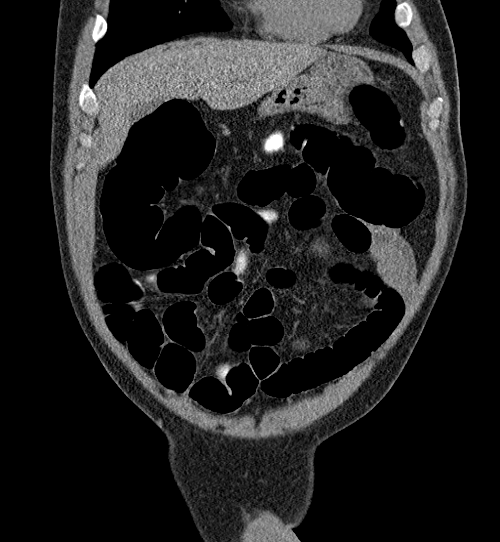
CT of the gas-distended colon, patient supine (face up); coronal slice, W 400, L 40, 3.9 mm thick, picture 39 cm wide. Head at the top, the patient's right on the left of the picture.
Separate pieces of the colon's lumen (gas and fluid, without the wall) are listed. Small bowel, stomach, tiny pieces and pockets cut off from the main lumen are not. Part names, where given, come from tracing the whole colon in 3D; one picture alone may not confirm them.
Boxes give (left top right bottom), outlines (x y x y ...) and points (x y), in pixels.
5 separate pieces of colon lumen.
1. Cecum, on the patient's right: (97 266 128 302); 1.9 cm wide; gas-filled, no fluid.
2. Transverse colon running into the right colic (hepatic) flexure, on the patient's right: outline (173 100 187 103 196 112 213 139 213 151 199 173 191 177 177 173 171 189 159 184 161 196 147 204 161 213 152 240 156 242 167 222 186 211 195 214 196 241 165 264 135 267 122 260 108 241 101 209 105 182 109 173 120 166 119 158 131 129); 5.1 cm wide; gas-filled, no fluid.
3. Cecum, on the patient's right: (107 305 130 338); 1.5 cm wide; gas only.
4. Transverse colon, on the patient's left: outline (310 128 366 152 373 162 368 169 370 174 378 168 385 170 394 183 396 176 405 177 421 195 417 212 405 223 389 225 383 220 369 221 343 208 329 183 333 163 330 161 324 170 317 167 305 156 307 142 297 144 295 140 298 131); 3.7 cm wide; gas-filled; some tagged residue lies along the wall.
5. Transverse colon near the splenic flexure, on the patient's left: outline (361 88 374 90 383 96 393 109 400 129 399 139 395 143 385 146 377 141 372 128 364 123 358 115 352 95); 2.5 cm wide; gas-filled, no fluid.